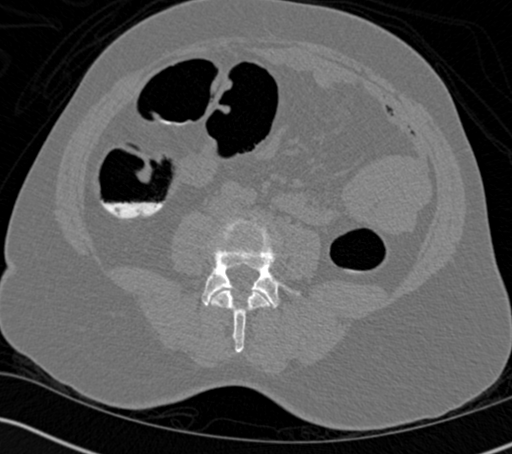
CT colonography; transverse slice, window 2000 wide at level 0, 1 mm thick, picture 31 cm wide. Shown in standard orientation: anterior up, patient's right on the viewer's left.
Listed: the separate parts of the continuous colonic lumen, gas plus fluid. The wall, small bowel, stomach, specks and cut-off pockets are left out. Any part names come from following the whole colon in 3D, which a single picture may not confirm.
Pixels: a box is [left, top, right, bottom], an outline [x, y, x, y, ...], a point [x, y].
Position: supine, as the fluid layers on the posterior side.
The slice lies about 1 cm above the iliac crests. 4 separate pieces of colon lumen.
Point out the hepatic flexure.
On the patient's right, [100, 150, 171, 217], 2.6 cm wide, 25% of it is fluid, tagged (670 HU), up to 12 mm deep, fluid at [102, 199, 162, 217].
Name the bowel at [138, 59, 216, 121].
Transverse colon, 3.3 cm wide, gas, with bright residue at its wall.
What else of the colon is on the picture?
Transverse colon near the hepatic flexure, near the midline, outline [244, 62, 264, 69, 273, 79, 277, 94, 275, 111, 268, 132, 254, 142, 250, 150, 223, 156, 206, 123, 216, 110, 225, 115, 231, 111, 228, 104, 219, 102, 233, 86, 229, 77, 232, 69], 2.9 cm wide, filled with gas.
Descending colon, on the patient's left, [330, 229, 384, 269], 2.4 cm wide, filled with gas.